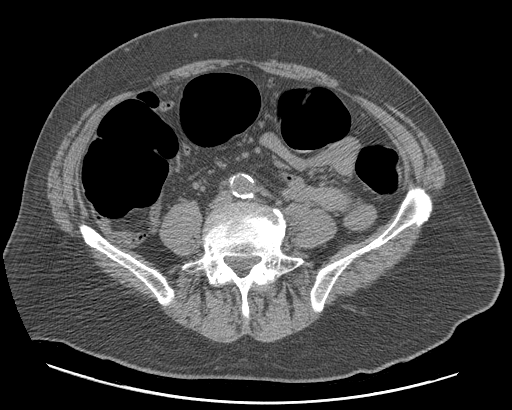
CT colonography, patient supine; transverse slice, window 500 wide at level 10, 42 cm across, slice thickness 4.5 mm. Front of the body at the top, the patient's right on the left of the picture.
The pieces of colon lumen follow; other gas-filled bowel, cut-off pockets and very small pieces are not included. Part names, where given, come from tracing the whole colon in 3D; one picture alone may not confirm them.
Positions are pixels; a box gives two corners and an outline is an SVG path.
Height: about 2 cm below the iliac crests. The open lumen of the colon shows in 4 places.
| Part | Side | Place | Width | Content |
| --- | --- | --- | --- | --- |
| cecum near the ascending colon | on the patient's right | x1=83 y1=100 x2=176 y2=216 | 5.9 cm | gas-filled, no fluid |
| transverse colon | on the patient's right | x1=181 y1=74 x2=259 y2=145 | 5.2 cm | no fluid |
| transverse colon | on the patient's left | x1=280 y1=90 x2=349 y2=148 | 3.6 cm | filled with gas |
| junction of the sigmoid and descending colon | on the patient's left | x1=356 y1=147 x2=396 y2=191 | 2.7 cm | filled with gas |
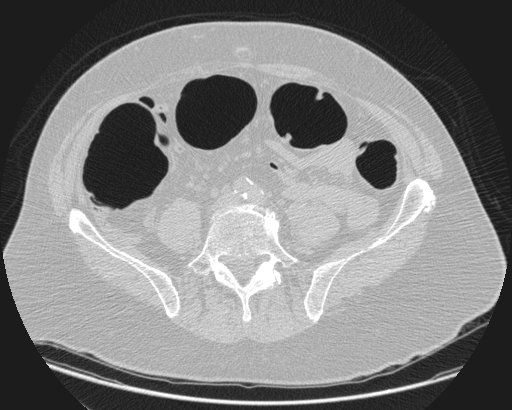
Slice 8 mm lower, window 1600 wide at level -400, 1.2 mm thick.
The open lumen of the colon shows in 4 places.
| Part | Side | Place | Width | Content |
| --- | --- | --- | --- | --- |
| cecum near the ascending colon | on the patient's right | x1=83 y1=103 x2=167 y2=208 | 6.0 cm | gas-filled, no fluid |
| transverse colon | on the patient's right | x1=176 y1=75 x2=256 y2=148 | 5.4 cm | gas-filled, no fluid |
| transverse colon | on the patient's left | x1=270 y1=83 x2=346 y2=147 | 3.7 cm | no fluid |
| junction of the sigmoid and descending colon | on the patient's left | x1=356 y1=141 x2=395 y2=188 | 2.9 cm | gas-filled, no fluid |
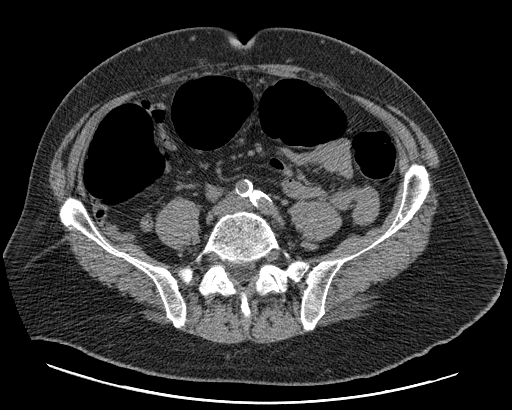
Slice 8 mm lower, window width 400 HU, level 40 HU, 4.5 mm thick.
Colon lumen: 4 pieces.
| Part | Side | Place | Width | Content |
| --- | --- | --- | --- | --- |
| cecum near the ascending colon | on the patient's right | x1=85 y1=105 x2=162 y2=200 | 5.4 cm | gas only |
| transverse colon | on the patient's right | x1=173 y1=77 x2=249 y2=149 | 5.3 cm | filled with gas |
| transverse colon | on the patient's left | x1=261 y1=80 x2=344 y2=144 | 4.6 cm | gas only |
| junction of the sigmoid and descending colon | on the patient's left | x1=354 y1=133 x2=393 y2=176 | 2.5 cm | no fluid |